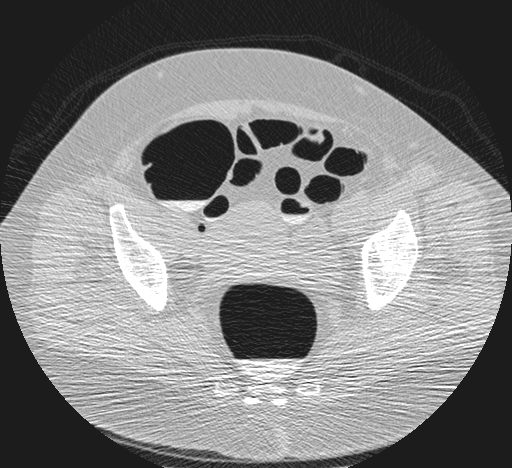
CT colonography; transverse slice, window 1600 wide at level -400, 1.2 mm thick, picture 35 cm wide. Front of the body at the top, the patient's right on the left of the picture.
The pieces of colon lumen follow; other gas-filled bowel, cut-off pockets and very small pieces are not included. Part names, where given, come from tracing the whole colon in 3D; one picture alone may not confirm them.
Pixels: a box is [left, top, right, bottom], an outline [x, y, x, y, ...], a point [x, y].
Position: supine (lying on the back), as the fluid layers on the back side.
Height: about 11 cm below the iliac crests. 2 separate pieces of colon lumen.
1. Colonic loop, on the patient's right: [142, 120, 234, 210]; 5.0 cm wide; fluid fills about 5%, contrast-tagged, about 280 HU, up to 8 mm deep, fluid at [158, 199, 204, 210].
2. Colonic loop, near the midline: [220, 284, 316, 381]; 5.8 cm wide; 15% of it is fluid, tagged (350 HU), up to 18 mm deep, fluid at [234, 355, 307, 381].